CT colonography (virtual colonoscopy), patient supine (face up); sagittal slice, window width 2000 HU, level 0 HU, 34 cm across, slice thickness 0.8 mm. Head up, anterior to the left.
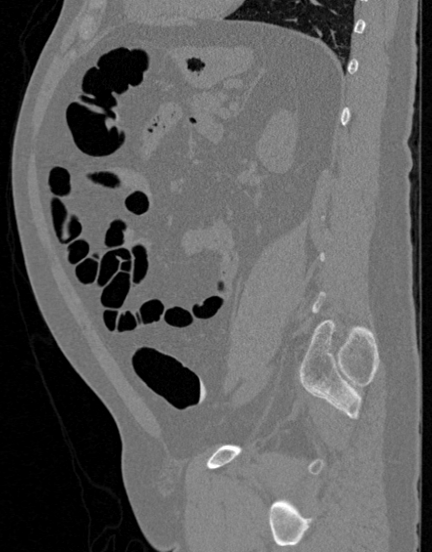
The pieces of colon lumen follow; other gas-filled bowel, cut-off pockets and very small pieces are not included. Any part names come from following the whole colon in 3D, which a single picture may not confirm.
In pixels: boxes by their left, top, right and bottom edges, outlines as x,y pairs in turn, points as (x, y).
The plane lies 5 cm left of the midline. Colon lumen: 2 pieces.
Left colic (splenic) flexure running into the transverse colon at outline (119,48,143,51,146,68,137,84,128,83,121,92,110,92,115,104,109,110,114,117,106,116,103,122,108,132,114,127,118,135,122,133,122,141,109,154,90,155,77,145,67,121,67,109,75,102,95,114,106,114,98,104,82,98,96,97,84,91,82,85,90,69,100,69,100,57): 2.9 cm wide, gas-filled, no fluid. Sigmoid colon at outline (141,348,150,348,174,358,183,368,200,379,205,391,200,403,197,401,178,408,150,387,133,365,133,356): 2.9 cm wide, 5% of it is fluid, contrast-tagged, about 570 HU, up to 6 mm deep, fluid at (l=198, t=381, r=205, b=403).